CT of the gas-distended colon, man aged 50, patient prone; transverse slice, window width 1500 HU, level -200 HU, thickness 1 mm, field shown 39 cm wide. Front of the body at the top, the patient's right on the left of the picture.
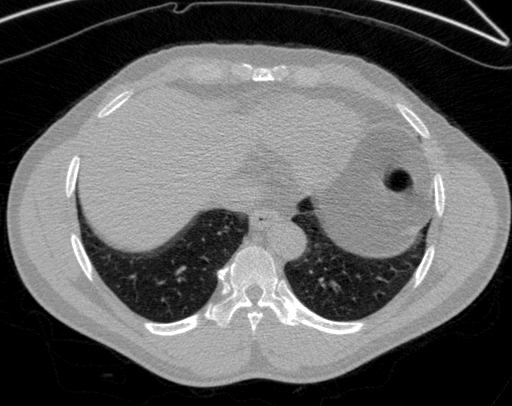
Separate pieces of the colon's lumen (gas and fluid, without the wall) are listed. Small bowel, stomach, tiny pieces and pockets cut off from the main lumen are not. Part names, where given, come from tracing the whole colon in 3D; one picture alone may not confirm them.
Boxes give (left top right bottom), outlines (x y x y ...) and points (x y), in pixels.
Height: about 24 cm above the iliac crests. Colon lumen: one piece.
| Part | Side | Place | Width | Content |
| --- | --- | --- | --- | --- |
| left colic (splenic) flexure | on the patient's left | (389 171 408 190) | 1.0 cm | gas-filled, no fluid |